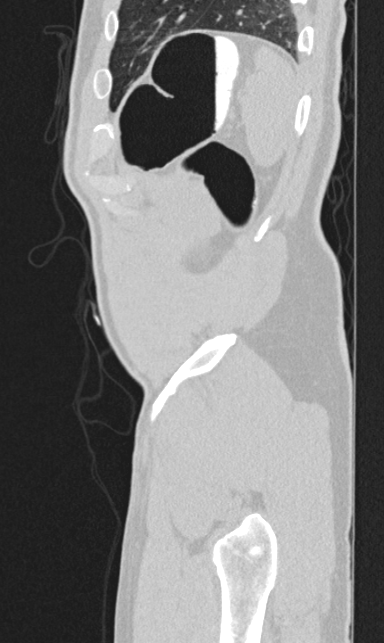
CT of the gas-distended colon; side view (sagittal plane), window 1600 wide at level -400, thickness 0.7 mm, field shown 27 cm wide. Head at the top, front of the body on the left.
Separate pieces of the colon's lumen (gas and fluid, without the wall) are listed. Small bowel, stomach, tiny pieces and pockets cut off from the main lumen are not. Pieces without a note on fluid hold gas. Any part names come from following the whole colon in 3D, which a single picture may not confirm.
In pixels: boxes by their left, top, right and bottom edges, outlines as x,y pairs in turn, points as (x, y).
The fluid lies against the posterior wall of the bowel, so the patient is supine (lying on the back).
The plane lies 12 cm left of the midline. 2 separate pieces of colon lumen.
1. Descending colon running into the left colic (splenic) flexure: (l=120, t=33, r=238, b=170); 5.0 cm wide; about 15% fluid, tagged bright, near 480 HU, up to 18 mm deep, fluid at (l=213, t=36, r=238, b=131).
2. Descending colon: outline (211,142,217,142,242,157,251,173,251,208,242,223,232,222,222,211,205,183,205,176,185,165,187,158); 3.2 cm wide.